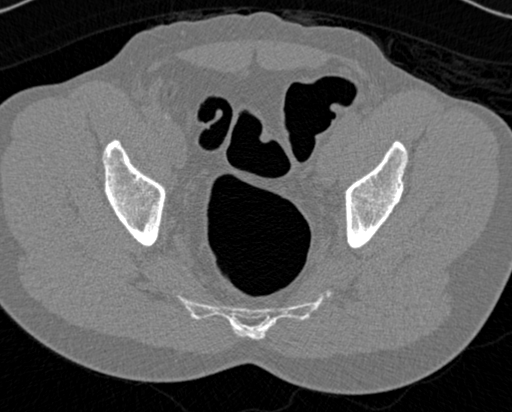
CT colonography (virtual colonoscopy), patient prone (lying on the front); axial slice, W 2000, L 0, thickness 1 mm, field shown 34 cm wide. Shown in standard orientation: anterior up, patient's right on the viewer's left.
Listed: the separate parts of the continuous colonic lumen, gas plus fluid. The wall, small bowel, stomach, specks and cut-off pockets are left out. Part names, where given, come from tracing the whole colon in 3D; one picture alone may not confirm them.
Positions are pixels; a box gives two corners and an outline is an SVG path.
The slice lies about 11 cm below the top of the iliac crests. Colon lumen: 3 pieces.
1. Upper rectum or lowest sigmoid colon, across the midline: x1=208 y1=175 x2=309 y2=295; 6.3 cm wide; filled with gas.
2. Sigmoid colon, near the midline: outline M243 112L253 116L260 123L258 140L261 143L274 141L283 151L289 168L282 175L263 176L236 167L228 160L227 150L232 133Z; 2.3 cm wide; no fluid.
3. Sigmoid colon, on the patient's left: outline M324 77L348 81L353 84L355 94L347 105L334 101L328 106L334 117L325 129L314 134L309 155L300 161L293 152L286 126V94L293 83L309 85Z; 2.9 cm wide; gas only.